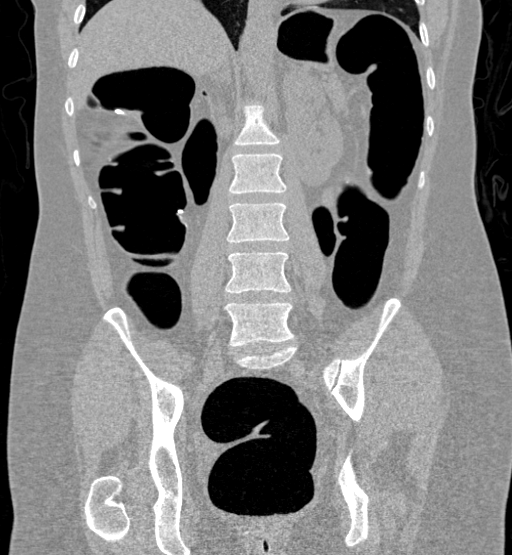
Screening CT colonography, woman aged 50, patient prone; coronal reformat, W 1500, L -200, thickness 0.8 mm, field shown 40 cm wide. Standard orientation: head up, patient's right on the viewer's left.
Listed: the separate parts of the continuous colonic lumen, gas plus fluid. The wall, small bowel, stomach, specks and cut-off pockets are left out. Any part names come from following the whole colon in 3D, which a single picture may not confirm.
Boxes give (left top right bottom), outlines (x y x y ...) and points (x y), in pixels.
8 separate pieces of colon lumen.
Right colic (hepatic) flexure, on the patient's right, at outline (162 67 181 71 194 83 186 130 171 142 159 139 147 129 143 111 123 107 107 109 92 91 95 83 107 75): 4.2 cm wide, gas-filled; some tagged residue lies along the wall. Ascending colon, on the patient's right, at (99 144 185 253): 4.5 cm wide, gas-filled; some tagged residue lies along the wall. Sigmoid colon, on the patient's right, at (128 272 180 328): 3.3 cm wide, filled with gas. Transverse colon near the right colic (hepatic) flexure, on the patient's right, at (130 133 144 139): 0.6 cm wide, filled with gas. Upper cecum or lowest ascending colon, on the patient's right, at (134 259 167 265): 0.4 cm wide, gas-filled, no fluid. Rectum near the sigmoid colon, across the midline, at (201 378 315 515): 5.9 cm wide, filled with gas. Descending colon, on the patient's left, at (332 187 388 307): 3.7 cm wide, no fluid. Splenic flexure running into the transverse colon, on the patient's left, at outline (373 14 393 20 405 32 415 55 422 97 422 133 417 155 406 182 392 198 383 196 374 186 373 171 368 165 374 105 367 79 378 65 372 62 363 72 351 73 339 64 336 54 342 36 362 18): 4.1 cm wide, gas only.